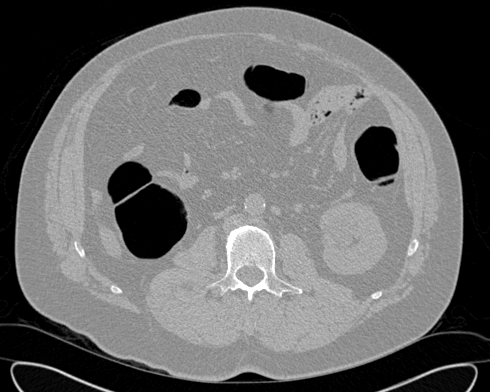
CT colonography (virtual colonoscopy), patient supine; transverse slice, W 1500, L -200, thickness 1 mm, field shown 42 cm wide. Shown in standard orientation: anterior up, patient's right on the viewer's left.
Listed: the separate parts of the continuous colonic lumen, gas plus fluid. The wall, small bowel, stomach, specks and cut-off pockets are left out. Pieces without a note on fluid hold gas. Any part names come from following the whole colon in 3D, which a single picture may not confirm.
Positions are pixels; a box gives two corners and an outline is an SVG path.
Height: about 7 cm above the top of the iliac crests. 4 separate pieces of colon lumen.
Ascending colon near the cecum, on the patient's right, at outline M127 162L140 164L148 171L151 176L150 180L114 202L108 189L109 180L112 174L121 165Z: 2.4 cm wide. Ascending colon, on the patient's right, at x1=115 y1=184 x2=186 y2=257: 5.3 cm wide. Transverse colon, near the midline, at x1=244 y1=66 x2=304 y2=100: 2.6 cm wide. Descending colon, on the patient's left, at x1=355 y1=127 x2=398 y2=180: 3.3 cm wide.